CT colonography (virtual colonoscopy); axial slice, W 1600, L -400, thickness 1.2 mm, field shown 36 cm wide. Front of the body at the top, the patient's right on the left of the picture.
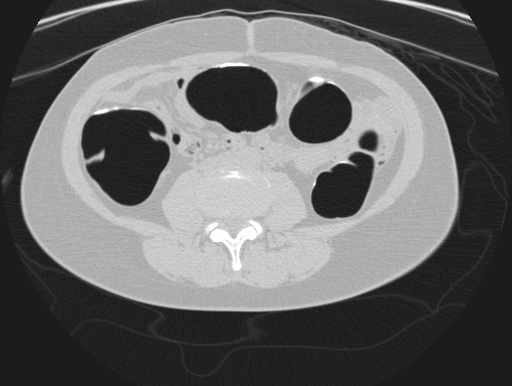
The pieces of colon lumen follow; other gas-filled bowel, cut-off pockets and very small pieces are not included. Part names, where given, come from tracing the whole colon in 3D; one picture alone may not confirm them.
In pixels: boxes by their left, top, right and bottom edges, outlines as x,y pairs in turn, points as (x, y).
The fluid lies against the anterior wall of the bowel, so the patient is prone (face down).
Height: about 2 cm above the top of the iliac crests. The open lumen of the colon shows in 5 places.
| Part | Side | Place | Width | Content |
| --- | --- | --- | --- | --- |
| upper cecum or lowest ascending colon | on the patient's right | (l=82, t=108, r=168, b=204) | 4.0 cm | a little fluid, tagged (420 HU), up to 5 mm deep, fluid at (l=94, t=109, r=112, b=115) |
| transverse colon | across the midline | (l=187, t=62, r=276, b=131) | 4.5 cm | a little fluid, tagged bright, near 540 HU, up to 5 mm deep, fluid at (l=215, t=62, r=246, b=68) |
| transverse colon | on the patient's left | (l=290, t=76, r=350, b=142) | 3.6 cm | fluid fills about 5%, tagged (310 HU), up to 9 mm deep, fluid at (l=309, t=76, r=334, b=88) |
| descending colon | on the patient's left | (l=312, t=153, r=372, b=217) | 3.2 cm | gas only |
| descending colon | on the patient's left | (l=360, t=133, r=375, b=149) | 1.1 cm | gas-filled, no fluid |
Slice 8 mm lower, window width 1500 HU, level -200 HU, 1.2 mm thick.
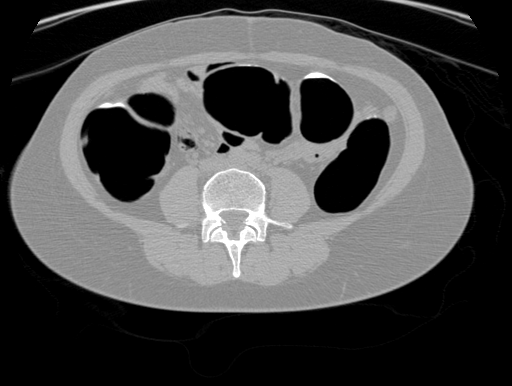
The open lumen of the colon shows in 5 places.
| Part | Side | Place | Width | Content |
| --- | --- | --- | --- | --- |
| upper cecum or lowest ascending colon | on the patient's right | (l=82, t=102, r=169, b=200) | 4.5 cm | under 5% fluid, tagged bright, near 630 HU, up to 5 mm deep, fluid at (l=96, t=102, r=123, b=108) |
| cecum | on the patient's right | (l=129, t=94, r=173, b=125) | 1.8 cm | gas-filled, no fluid |
| transverse colon | near the midline | (l=204, t=67, r=290, b=142) | 4.6 cm | filled with gas |
| transverse colon | on the patient's left | (l=301, t=73, r=352, b=142) | 3.5 cm | about 5% fluid, tagged bright, near 1160 HU, up to 5 mm deep, fluid at (l=305, t=73, r=330, b=79) |
| descending colon | on the patient's left | outline (371,119,383,121,388,133,387,153,377,179,354,208,326,211,316,201,316,181,348,147,348,139,355,128) | 3.4 cm | gas-filled, no fluid |
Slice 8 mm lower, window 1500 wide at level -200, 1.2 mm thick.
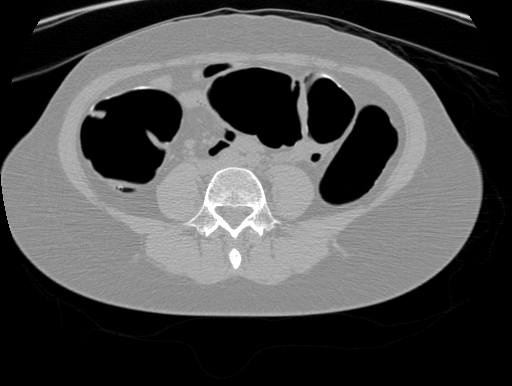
4 separate pieces of colon lumen.
| Part | Side | Place | Width | Content |
| --- | --- | --- | --- | --- |
| cecum near the ascending colon | on the patient's right | (l=81, t=86, r=181, b=182) | 4.2 cm | almost all gas |
| transverse colon | near the midline | (l=208, t=68, r=301, b=147) | 4.6 cm | no fluid |
| transverse colon | on the patient's left | (l=308, t=73, r=354, b=142) | 3.0 cm | under 5% fluid, tagged (250 HU), up to 6 mm deep, fluid at (l=317, t=73, r=333, b=80) |
| descending colon | on the patient's left | outline (368,106,380,108,388,117,396,132,395,148,366,192,341,203,327,201,320,192,321,181,351,133,359,113) | 3.3 cm | no fluid |